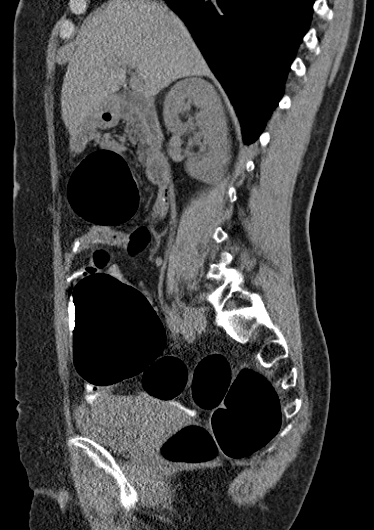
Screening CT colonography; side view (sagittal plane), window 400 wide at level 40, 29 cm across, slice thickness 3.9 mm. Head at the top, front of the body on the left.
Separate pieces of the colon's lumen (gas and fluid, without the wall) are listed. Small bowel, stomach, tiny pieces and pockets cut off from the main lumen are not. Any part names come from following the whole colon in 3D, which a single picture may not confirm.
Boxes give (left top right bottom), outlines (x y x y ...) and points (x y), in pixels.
Patient prone (lying on the front): fluid settles along the anterior wall.
The plane lies 3 cm right of the midline. Colon lumen: 6 pieces.
1. Transverse colon: (68 151 137 223); 5.0 cm wide; gas-filled, no fluid.
2. Cecum: (68 274 164 384); 6.7 cm wide; under 5% fluid, tagged bright, near 1050 HU, up to 7 mm deep, fluid at (68 302 76 334).
3. Sigmoid colon: (143 357 185 398); 2.9 cm wide; gas-filled, no fluid.
4. Rectum: (164 428 215 460); 2.5 cm wide; filled with gas.
5. Sigmoid colon: (193 355 229 407); 2.7 cm wide; no fluid.
6. Rectosigmoid region: (213 372 280 456); 4.0 cm wide; gas only.